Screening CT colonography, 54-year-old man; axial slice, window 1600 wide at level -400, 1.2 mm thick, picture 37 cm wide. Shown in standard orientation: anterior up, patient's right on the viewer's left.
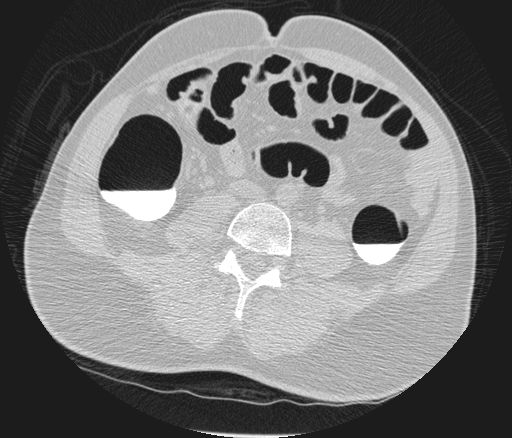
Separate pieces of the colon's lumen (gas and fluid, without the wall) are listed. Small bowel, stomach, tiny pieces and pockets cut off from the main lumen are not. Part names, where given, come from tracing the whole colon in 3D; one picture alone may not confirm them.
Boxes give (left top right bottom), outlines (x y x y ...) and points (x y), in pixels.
Position: supine, as the fluid layers on the back side.
Level: at the iliac crests. 3 separate pieces of colon lumen.
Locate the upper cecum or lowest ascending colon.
On the patient's right, (99 115 181 220), 5.2 cm wide, about 25% fluid, contrast-tagged, about 1230 HU, up to 24 mm deep, fluid at (101 188 173 220).
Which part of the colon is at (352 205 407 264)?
Descending colon near the sigmoid colon, 3.3 cm wide, fluid fills about 35%, contrast-tagged, about 1040 HU, up to 17 mm deep, fluid at (354 242 400 264).
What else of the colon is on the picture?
Sigmoid colon, on the patient's left, (261 143 328 186), 1.9 cm wide, gas-filled, no fluid.
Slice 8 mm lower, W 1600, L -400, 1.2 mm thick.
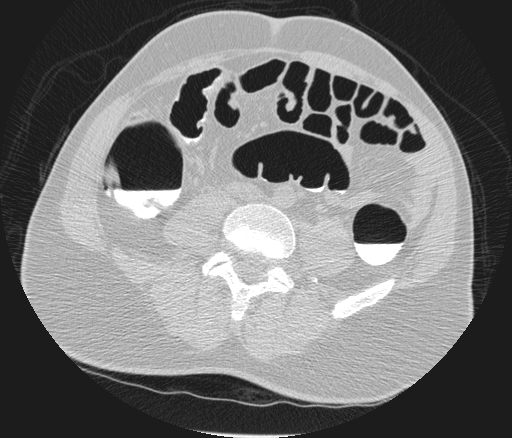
Colon lumen: 3 pieces.
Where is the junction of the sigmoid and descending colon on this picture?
On the patient's left, (353 204 405 264), 3.6 cm wide, about 35% fluid, contrast-tagged, about 1030 HU, up to 17 mm deep, fluid at (355 241 401 264).
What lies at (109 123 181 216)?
Upper cecum or lowest ascending colon, 4.6 cm wide, fluid fills about 25%, tagged (1100 HU), up to 21 mm deep, fluid at (114 188 179 216).
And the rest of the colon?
Sigmoid colon, on the patient's left, outline (285 131 326 141 336 150 348 173 348 183 342 192 329 188 329 172 323 176 321 190 311 191 300 183 301 174 295 179 290 172 286 180 270 181 262 175 261 161 253 177 235 166 233 156 240 147), 3.1 cm wide, a little fluid, tagged (1190 HU), up to 4 mm deep, fluid at (311 186 322 191).
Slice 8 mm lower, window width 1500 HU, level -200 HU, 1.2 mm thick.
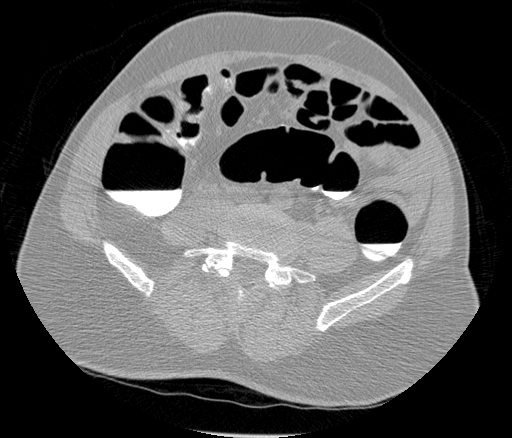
The open lumen of the colon shows in 5 places.
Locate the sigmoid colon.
On the patient's left, outline (280 127 286 133 293 128 331 139 334 146 327 157 328 164 339 153 346 153 358 170 357 182 349 193 333 198 301 184 300 177 269 181 265 170 256 181 236 181 223 174 220 160 228 148 246 135), 3.4 cm wide, 5% of it is fluid, contrast-tagged, about 1480 HU, fluid at (312 184 350 198).
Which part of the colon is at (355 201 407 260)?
Junction of the sigmoid and descending colon, 3.6 cm wide, 25% of it is fluid, tagged (850 HU), up to 14 mm deep, fluid at (359 242 400 260).
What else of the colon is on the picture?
Upper cecum or lowest ascending colon, on the patient's right, (102 143 184 215), 4.7 cm wide, 30% of it is fluid, tagged bright, near 1220 HU, up to 20 mm deep, fluid at (107 188 179 215).
Upper cecum or lowest ascending colon, on the patient's right, outline (131 113 134 113 142 118 159 134 150 133 139 135 131 134 123 130 120 131 120 126 123 119 125 116), 1.4 cm wide, gas-filled, no fluid.
Cecum, on the patient's right, (141 97 173 122), 1.6 cm wide, gas-filled, no fluid.